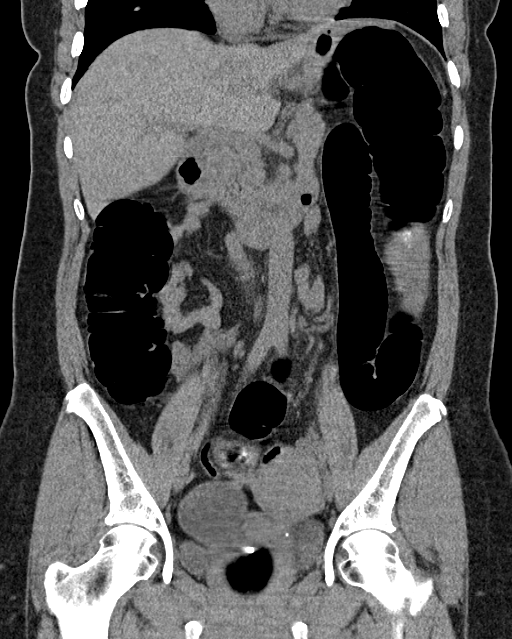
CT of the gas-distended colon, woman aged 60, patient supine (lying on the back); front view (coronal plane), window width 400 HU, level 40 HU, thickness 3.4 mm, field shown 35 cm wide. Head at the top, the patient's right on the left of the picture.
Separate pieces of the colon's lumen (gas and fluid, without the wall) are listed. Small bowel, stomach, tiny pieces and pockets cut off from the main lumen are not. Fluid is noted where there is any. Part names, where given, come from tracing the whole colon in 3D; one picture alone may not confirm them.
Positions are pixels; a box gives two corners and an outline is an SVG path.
8 separate pieces of colon lumen.
Ascending colon, on the patient's right, at x1=85 y1=200 x2=171 y2=402: 4.8 cm wide, almost all gas. Cecum, on the patient's right, at x1=175 y1=477 x2=261 y2=543: 4.0 cm wide, fluid-filled, almost no gas, not tagged, about 20 HU. Sigmoid colon, near the midline, at x1=231 y1=383 x2=284 y2=437: 2.7 cm wide. Sigmoid colon near the descending colon, on the patient's left, at outline M340 127L353 128L366 148L370 168L365 172L369 178L367 232L381 265L386 294L382 332L373 352L344 371L338 345V237L323 171L326 143Z: 3.1 cm wide. Splenic flexure, on the patient's left, at x1=326 y1=76 x2=345 y2=97: 1.0 cm wide. Descending colon running into the splenic flexure, on the patient's left, at outline M366 28L400 35L429 74L438 95L434 110L439 114L440 128L427 136L439 139L444 161L440 170H426L421 175L441 176L436 203L419 205L432 208L428 217H411L390 209L394 205L385 198L383 190L388 179L380 175L371 148L377 142L367 139L364 128L368 125H361L356 118V91L377 83H365L363 79L350 83L336 55L347 36Z: 4.8 cm wide. Descending colon near the sigmoid colon, on the patient's left, at outline M397 324L412 327L417 333L414 336L418 348L413 377L389 403L376 409L360 408L347 397L342 379L358 369L370 367L369 375L376 381L379 377L377 361L380 349L397 332Z: 2.6 cm wide. Sigmoid colon, on the patient's left, at x1=385 y1=228 x2=432 y2=307: 2.6 cm wide, fluid-filled, almost no gas, untagged (50 HU).